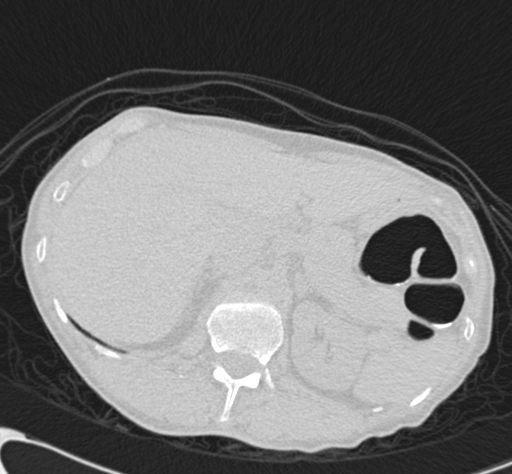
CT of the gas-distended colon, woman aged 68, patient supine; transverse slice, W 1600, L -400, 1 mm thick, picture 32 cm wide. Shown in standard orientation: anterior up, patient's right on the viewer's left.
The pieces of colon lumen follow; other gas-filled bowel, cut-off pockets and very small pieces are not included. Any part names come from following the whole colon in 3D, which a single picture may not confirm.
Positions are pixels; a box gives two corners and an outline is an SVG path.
Height: about 10 cm above the iliac crests. The open lumen of the colon shows in 3 places.
1. Left colic (splenic) flexure running into the transverse colon, on the patient's left: x1=361 y1=215 x2=455 y2=283; 2.9 cm wide; gas-filled, no fluid.
2. Descending colon near the left colic (splenic) flexure, on the patient's left: x1=405 y1=285 x2=463 y2=322; 2.3 cm wide; gas-filled; some tagged residue lies along the wall.
3. Descending colon, on the patient's left: x1=409 y1=321 x2=432 y2=338; 0.9 cm wide; gas only.
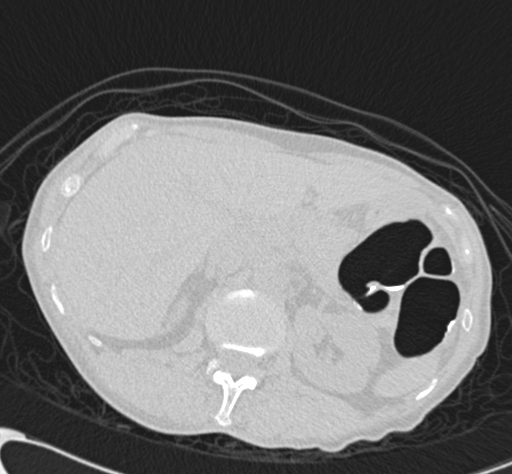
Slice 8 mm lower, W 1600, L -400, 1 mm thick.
3 separate pieces of colon lumen.
1. Transverse colon near the left colic (splenic) flexure, on the patient's left: outline M409 221L420 222L431 236L419 252L417 272L399 284L387 285L375 279L366 282L364 297L378 291L388 297L382 308L368 311L343 287L339 279L340 266L348 254L379 229Z; 3.4 cm wide; gas-filled; some tagged residue lies along the wall.
2. Descending colon near the left colic (splenic) flexure, on the patient's left: x1=395 y1=278 x2=458 y2=356; 3.3 cm wide; gas, with bright residue at its wall.
3. Left colic (splenic) flexure, on the patient's left: x1=424 y1=248 x2=450 y2=274; 1.5 cm wide; gas only.
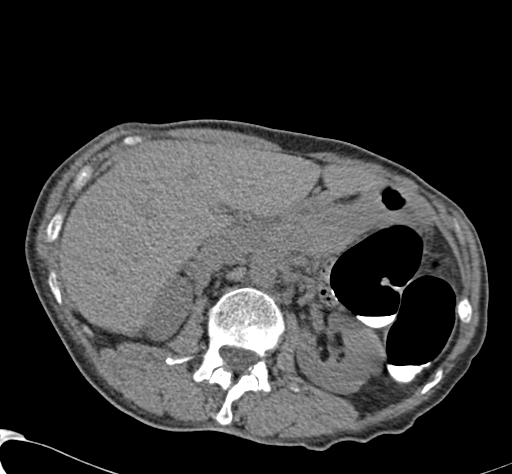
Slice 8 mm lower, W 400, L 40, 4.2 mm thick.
Colon lumen: 2 pieces.
1. Transverse colon near the left colic (splenic) flexure, on the patient's left: outline M396 227L408 229L417 237L419 258L402 284H395L387 274L378 278L377 285L395 293L397 303L388 322L372 325L359 319L339 299L331 276L344 254L370 237Z; 2.9 cm wide; fluid fills about 5%, tagged bright, near 1150 HU, up to 8 mm deep, fluid at x1=357 y1=314 x2=393 y2=325.
2. Descending colon near the left colic (splenic) flexure, on the patient's left: x1=388 y1=277 x2=453 y2=379; 3.3 cm wide; fluid fills about 10%, contrast-tagged, about 1060 HU, up to 12 mm deep, fluid at x1=389 y1=361 x2=428 y2=379.